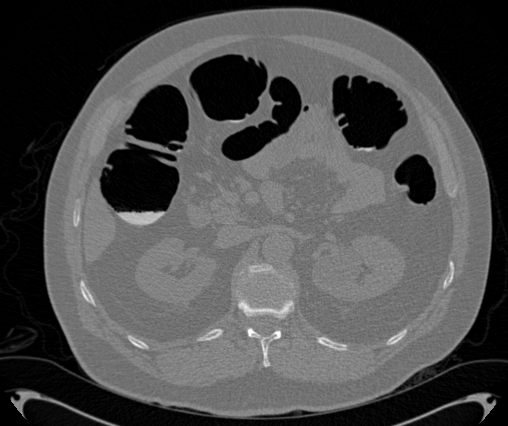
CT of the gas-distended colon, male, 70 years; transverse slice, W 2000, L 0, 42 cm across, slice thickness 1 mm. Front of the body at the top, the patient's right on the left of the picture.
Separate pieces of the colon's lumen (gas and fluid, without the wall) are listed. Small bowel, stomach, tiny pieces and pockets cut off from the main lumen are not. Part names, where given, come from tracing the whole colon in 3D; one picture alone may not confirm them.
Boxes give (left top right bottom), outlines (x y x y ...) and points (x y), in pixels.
The fluid lies against the posterior wall of the bowel, so the patient is supine (face up).
Height: about 11 cm above the iliac crests. The open lumen of the colon shows in 5 places.
1. Ascending colon near the right colic (hepatic) flexure, on the patient's right: (100 143 178 226); 5.3 cm wide; fluid fills about 10%, tagged (440 HU), up to 15 mm deep, fluid at (117 209 164 226).
2. Right colic (hepatic) flexure, on the patient's right: (126 85 187 149); 4.2 cm wide; filled with gas.
3. Transverse colon, on the patient's right: (190 55 266 119); 5.0 cm wide; gas-filled, no fluid.
4. Transverse colon, on the patient's left: (333 76 406 148); 4.4 cm wide; gas, with bright residue at its wall.
5. Descending colon, on the patient's left: (395 155 434 203); 2.4 cm wide; filled with gas.